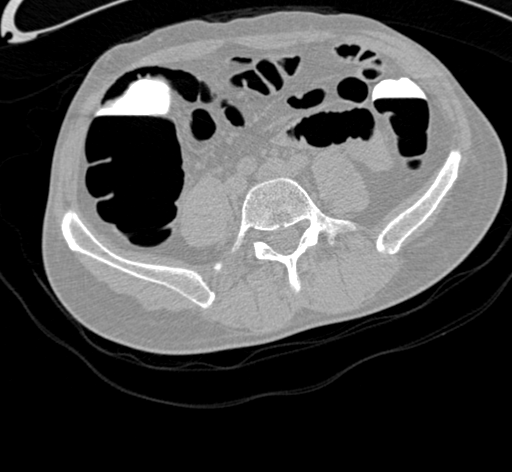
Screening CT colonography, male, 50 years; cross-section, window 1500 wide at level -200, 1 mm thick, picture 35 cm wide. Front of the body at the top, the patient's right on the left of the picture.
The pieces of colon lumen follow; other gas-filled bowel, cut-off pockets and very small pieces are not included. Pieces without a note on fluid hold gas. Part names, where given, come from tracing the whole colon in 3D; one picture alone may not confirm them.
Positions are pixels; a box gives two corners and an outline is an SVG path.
The fluid lies against the front wall of the bowel, so the patient is prone (face down).
Height: about 2 cm below the iliac crests. 2 separate pieces of colon lumen.
1. Ascending colon near the cecum, on the patient's right: x1=86 y1=79 x2=183 y2=245; 5.0 cm wide; 15% of it is fluid, contrast-tagged, about 930 HU, up to 27 mm deep, fluid at x1=97 y1=79 x2=163 y2=117.
2. Sigmoid-descending junction, on the patient's left: x1=373 y1=78 x2=428 y2=155; 2.4 cm wide; 30% of it is fluid, tagged (950 HU), up to 16 mm deep, fluid at x1=373 y1=78 x2=425 y2=101.
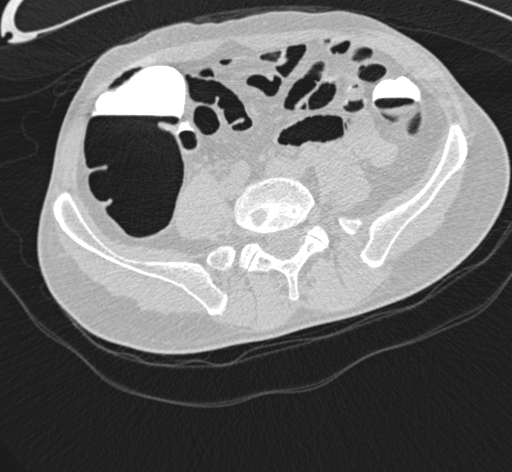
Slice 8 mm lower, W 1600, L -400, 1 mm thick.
2 separate pieces of colon lumen.
1. Ascending colon near the cecum, on the patient's right: x1=85 y1=66 x2=182 y2=236; 5.1 cm wide; fluid fills about 25%, contrast-tagged, about 1570 HU, up to 36 mm deep, fluid at x1=95 y1=66 x2=180 y2=118.
2. Sigmoid-descending junction, on the patient's left: x1=374 y1=77 x2=418 y2=107; 1.9 cm wide; fluid fills about 75%, tagged (940 HU), up to 17 mm deep, fluid at x1=374 y1=77 x2=418 y2=101.
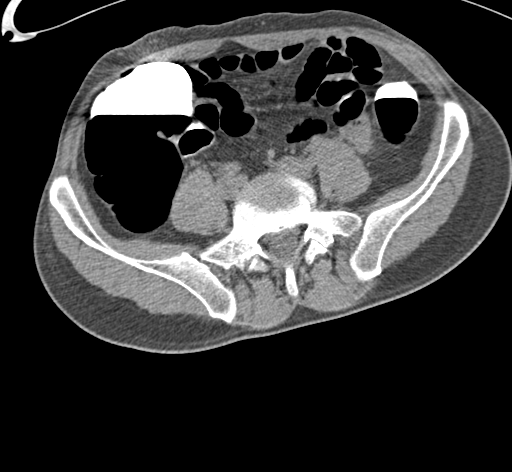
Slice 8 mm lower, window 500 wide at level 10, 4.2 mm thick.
Colon lumen: 2 pieces.
1. Stretch from the ascending colon to the cecum, on the patient's right: x1=86 y1=62 x2=189 y2=230; 5.0 cm wide; 30% of it is fluid, tagged bright, near 1760 HU, up to 38 mm deep, fluid at x1=93 y1=62 x2=189 y2=117.
2. Sigmoid-descending junction, on the patient's left: x1=376 y1=83 x2=416 y2=131; 2.7 cm wide; 35% of it is fluid, tagged (880 HU), up to 13 mm deep, fluid at x1=376 y1=83 x2=416 y2=101.